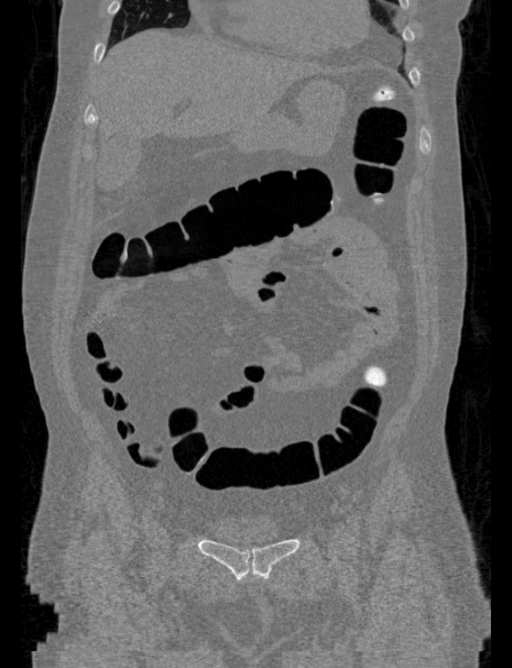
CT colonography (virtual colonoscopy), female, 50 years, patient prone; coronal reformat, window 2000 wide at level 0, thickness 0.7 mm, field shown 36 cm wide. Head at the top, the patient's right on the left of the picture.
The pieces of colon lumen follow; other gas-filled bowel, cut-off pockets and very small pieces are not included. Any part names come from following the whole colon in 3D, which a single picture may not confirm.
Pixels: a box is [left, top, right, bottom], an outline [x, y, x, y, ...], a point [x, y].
The open lumen of the colon shows in 6 places.
| Part | Side | Place | Width | Content |
| --- | --- | --- | --- | --- |
| transverse colon | across the midline | outline [309, 168, 324, 174, 331, 187, 329, 209, 311, 224, 300, 226, 294, 222, 287, 235, 274, 235, 255, 245, 233, 246, 224, 254, 171, 270, 122, 277, 100, 277, 94, 273, 98, 249, 113, 234, 124, 239, 118, 256, 121, 262, 123, 258, 129, 259, 131, 239, 142, 240, 149, 256, 153, 253, 145, 237, 149, 232, 176, 222, 183, 239, 189, 240, 182, 219, 203, 205, 212, 213, 210, 199, 218, 192, 231, 187, 237, 192, 240, 185, 251, 180, 260, 182, 262, 176, 279, 171, 290, 172, 296, 180, 298, 171] | 4.1 cm | a trace of fluid |
| sigmoid colon | on the patient's right | [170, 409, 206, 471] | 2.0 cm | almost all gas |
| sigmoid colon | across the midline | [196, 441, 318, 488] | 2.7 cm | no fluid |
| sigmoid colon | on the patient's left | outline [347, 406, 368, 415, 375, 421, 375, 424, 369, 440, 359, 453, 350, 462, 325, 474, 318, 441, 327, 434, 342, 443, 336, 431, 338, 428, 352, 433, 341, 422, 342, 412] | 1.9 cm | no fluid |
| junction of the sigmoid and descending colon | on the patient's left | outline [363, 388, 365, 390, 366, 388, 368, 388, 369, 390, 376, 392, 379, 397, 379, 404, 375, 416, 370, 411, 362, 408, 360, 405, 351, 402, 356, 393, 359, 390, 362, 390] | 1.4 cm | gas only |
| splenic flexure running into the transverse colon | on the patient's left | [354, 108, 405, 194] | 2.8 cm | a trace of fluid |